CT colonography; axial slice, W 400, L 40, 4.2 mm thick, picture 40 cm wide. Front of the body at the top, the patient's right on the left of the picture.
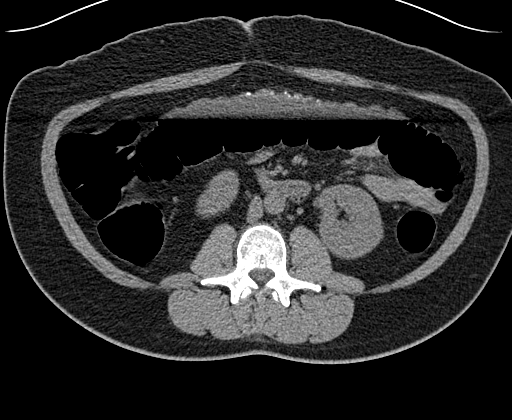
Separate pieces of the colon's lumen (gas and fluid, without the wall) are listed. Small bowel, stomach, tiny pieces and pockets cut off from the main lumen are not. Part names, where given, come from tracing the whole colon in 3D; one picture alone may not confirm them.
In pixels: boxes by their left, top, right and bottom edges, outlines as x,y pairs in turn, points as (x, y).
Position: prone (lying on the front), as the fluid layers on the anterior side.
Height: about 5 cm above the top of the iliac crests. Colon lumen: 4 pieces.
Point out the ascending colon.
On the patient's right, (l=99, t=210, r=162, b=264), 3.8 cm wide, no fluid.
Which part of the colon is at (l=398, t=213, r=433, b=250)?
Descending colon, 2.6 cm wide, gas only.
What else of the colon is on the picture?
Cecum near the ascending colon, on the patient's right, outline (124,122,131,124,136,134,127,143,113,145,111,148,115,149,111,153,115,156,128,148,122,162,126,165,131,161,131,165,125,181,117,189,119,198,113,208,103,216,94,217,84,207,85,203,73,194,87,182,84,180,71,189,66,185,61,175,66,165,59,164,57,146,65,136,107,135,115,125), 3.5 cm wide, filled with gas.
Transverse colon, across the midline, outline (272,95,391,110,400,123,420,128,451,150,454,159,447,167,457,164,454,180,447,189,444,181,425,185,402,174,390,152,381,150,381,132,351,147,338,142,315,147,308,134,296,144,280,135,277,142,262,141,251,150,227,150,222,141,218,152,186,164,174,151,180,166,167,178,151,176,140,159,144,143,171,111,203,98), 4.3 cm wide, about 30% fluid, untagged (10 HU), up to 22 mm deep, fluid at (l=163, t=95, r=402, b=122).